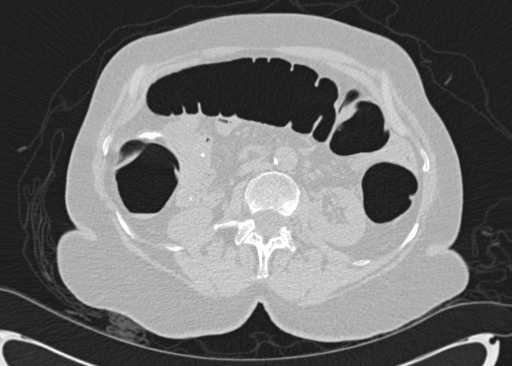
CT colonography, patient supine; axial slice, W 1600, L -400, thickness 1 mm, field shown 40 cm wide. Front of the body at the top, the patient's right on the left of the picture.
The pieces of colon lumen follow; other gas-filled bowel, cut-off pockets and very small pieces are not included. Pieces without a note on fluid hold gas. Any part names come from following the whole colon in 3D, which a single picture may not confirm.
Positions are pixels; a box gives two corners and an outline is an SVG path.
Level: about 6 cm above the top of the iliac crests. The open lumen of the colon shows in 4 places.
1. Colonic loop, on the patient's right: x1=116 y1=133 x2=178 y2=212; 4.1 cm wide; fluid fills about 5%, tagged bright, near 560 HU, up to 9 mm deep, fluid at x1=137 y1=133 x2=157 y2=143.
2. Colonic loop, across the midline: outline M243 58H250L253 63L259 58L268 63L273 58L281 59L290 64L291 72L294 65L305 66L317 75L315 87L323 78L331 81L337 95L332 104L334 120L325 139L319 141L313 135L322 114L309 132H300L292 127L291 120L275 125L236 113L223 115L219 111L209 115L202 111L199 101L193 113L187 112L182 104L180 113L168 115L149 107V88L159 79L192 67Z; 4.7 cm wide.
3. Colonic loop, on the patient's left: x1=330 y1=102 x2=388 y2=154; 3.0 cm wide.
4. Colonic loop, on the patient's left: x1=362 y1=163 x2=416 y2=222; 3.6 cm wide.